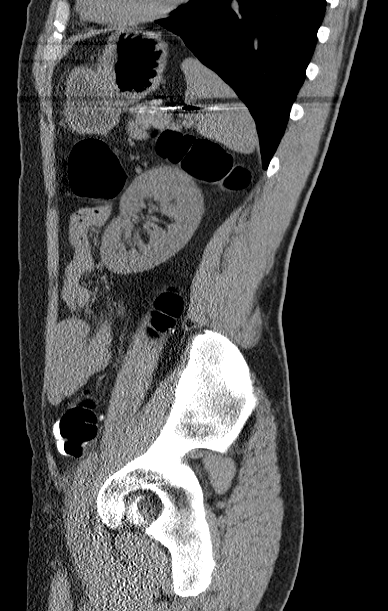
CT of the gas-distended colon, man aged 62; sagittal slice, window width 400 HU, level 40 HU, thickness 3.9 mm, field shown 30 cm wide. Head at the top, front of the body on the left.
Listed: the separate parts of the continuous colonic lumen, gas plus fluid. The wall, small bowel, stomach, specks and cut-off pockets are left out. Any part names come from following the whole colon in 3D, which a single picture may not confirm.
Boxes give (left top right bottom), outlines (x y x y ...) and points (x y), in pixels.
Position: prone, as the fluid layers on the anterior side.
The plane lies 6 cm left of the midline. The open lumen of the colon shows in 7 places.
1. Loop of colon: outline (77 408 93 414 95 421 82 418 80 422 87 427 94 427 95 432 92 437 86 439 82 438 79 441 79 454 74 454 70 451 63 453 59 450 58 439 55 435 54 428 57 422 61 423); 2.1 cm wide; fluid fills about 15%, tagged (1010 HU), up to 9 mm deep, fluid at (54 422 65 452).
2. Loop of colon: (69 139 125 197); 3.8 cm wide; gas-filled, no fluid.
3. Loop of colon: (155 313 172 327); 0.7 cm wide; no fluid.
4. Loop of colon: outline (165 132 171 132 179 135 175 142 176 145 185 136 189 136 192 138 184 153 176 161 170 159 170 153 163 156 157 148 159 138); 1.4 cm wide; no fluid.
5. Loop of colon: (157 294 180 315); 1.4 cm wide; gas-filled, no fluid.
6. Loop of colon: (182 140 231 180); 2.8 cm wide; no fluid.
7. Loop of colon: (226 168 248 187); 1.4 cm wide; gas-filled, no fluid.